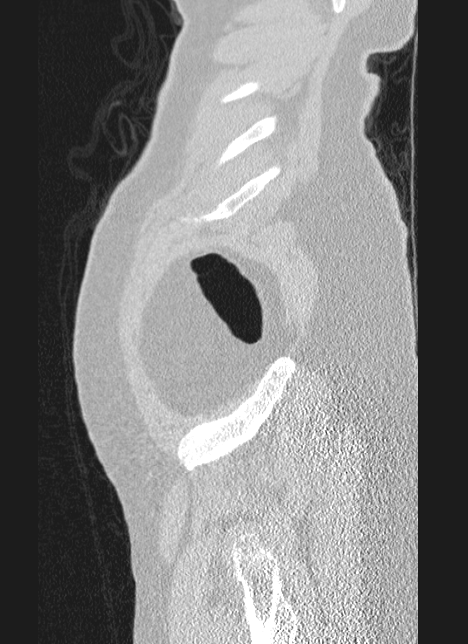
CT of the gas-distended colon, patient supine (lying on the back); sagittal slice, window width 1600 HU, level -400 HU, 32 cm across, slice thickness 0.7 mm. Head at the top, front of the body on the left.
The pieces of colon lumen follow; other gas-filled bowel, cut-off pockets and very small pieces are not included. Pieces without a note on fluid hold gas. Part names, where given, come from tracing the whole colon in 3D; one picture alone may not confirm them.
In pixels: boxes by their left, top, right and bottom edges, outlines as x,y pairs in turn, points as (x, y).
The plane lies 12 cm left of the midline. Colon lumen: one piece.
1. Loop of colon: outline (208,254,219,255,231,263,254,290,261,316,260,336,256,341,247,342,236,336,207,299,192,261); 2.9 cm wide.